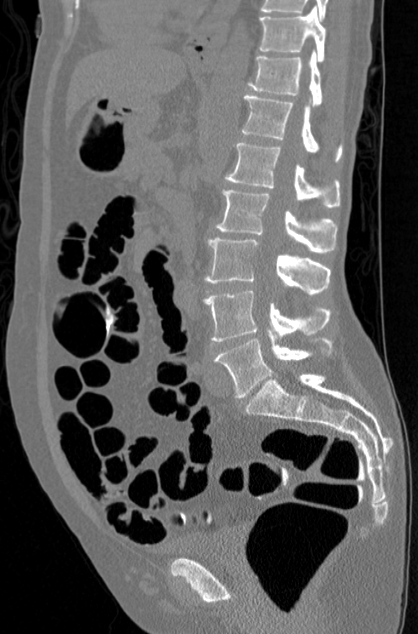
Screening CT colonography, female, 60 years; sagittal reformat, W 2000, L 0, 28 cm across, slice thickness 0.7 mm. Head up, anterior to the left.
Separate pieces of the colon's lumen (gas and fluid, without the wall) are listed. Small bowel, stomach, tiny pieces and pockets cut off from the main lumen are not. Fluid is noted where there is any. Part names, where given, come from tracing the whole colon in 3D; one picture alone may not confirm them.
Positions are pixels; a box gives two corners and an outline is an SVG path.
Patient supine (face up): fluid settles along the posterior wall.
The plane lies in the midline. The open lumen of the colon shows in 6 places.
1. Transverse colon: x1=53 y1=292 x2=112 y2=357; 3.1 cm wide; fluid fills about 5%, contrast-tagged, about 790 HU, up to 7 mm deep, fluid at x1=103 y1=309 x2=112 y2=332.
2. Sigmoid colon: x1=220 y1=468 x2=242 y2=490; 1.3 cm wide.
3. Rectum: outline M286 503L330 510L347 522L343 537L329 550L287 611L265 591L247 555L249 536L259 516Z; 5.0 cm wide.
4. Sigmoid colon: x1=249 y1=463 x2=287 y2=495; 1.7 cm wide; 15% of it is fluid, contrast-tagged, about 750 HU, fluid at x1=274 y1=468 x2=287 y2=490.
5. Upper rectum or lowest sigmoid colon: outline M284 429L294 430L307 436L319 435L326 438L319 454L305 469L299 468L296 464L295 466L291 458H281L271 451L263 450L262 442L267 436L276 430Z; 1.9 cm wide.
6. Rectum near the sigmoid colon: outline M334 441H347L351 444L355 456L360 457L364 465L365 478L358 481L362 489L361 501L348 508L295 496L297 487L306 482L356 485V478H337L322 472V464Z; 2.1 cm wide; fluid fills about 10%, tagged (790 HU), up to 7 mm deep, fluid at x1=355 y1=457 x2=365 y2=502.